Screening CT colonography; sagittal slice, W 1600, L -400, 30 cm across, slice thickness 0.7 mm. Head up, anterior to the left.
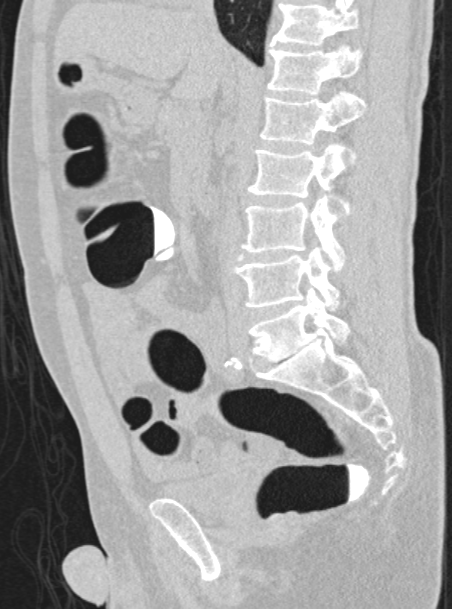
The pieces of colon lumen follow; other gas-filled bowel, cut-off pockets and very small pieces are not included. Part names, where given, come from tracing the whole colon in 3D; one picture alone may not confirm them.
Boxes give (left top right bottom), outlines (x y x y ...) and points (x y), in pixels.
The fluid lies against the back wall of the bowel, so the patient is supine (face up).
The plane lies 2 cm right of the midline. Colon lumen: 7 pieces.
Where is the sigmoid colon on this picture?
(123 398 150 429), 1.8 cm wide, filled with gas; (141 422 178 455), 1.9 cm wide, no fluid; (149 330 204 391), 3.0 cm wide, no fluid.
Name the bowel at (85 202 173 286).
Transverse colon, 3.4 cm wide, about 15% fluid, contrast-tagged, about 940 HU, up to 16 mm deep, fluid at (149 207 173 257).
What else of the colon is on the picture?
Transverse colon running into the hepatic flexure, (64 114 105 186), 2.2 cm wide, no fluid.
Upper rectum or lowest sigmoid colon, outline (250 387 272 389 304 401 325 422 341 452 305 455 289 447 283 439 231 423 222 412 222 396), 2.9 cm wide, gas-filled, no fluid.
Rectum, (258 465 368 517), 3.0 cm wide, 15% of it is fluid, tagged (1000 HU), up to 16 mm deep, fluid at (345 465 368 503).